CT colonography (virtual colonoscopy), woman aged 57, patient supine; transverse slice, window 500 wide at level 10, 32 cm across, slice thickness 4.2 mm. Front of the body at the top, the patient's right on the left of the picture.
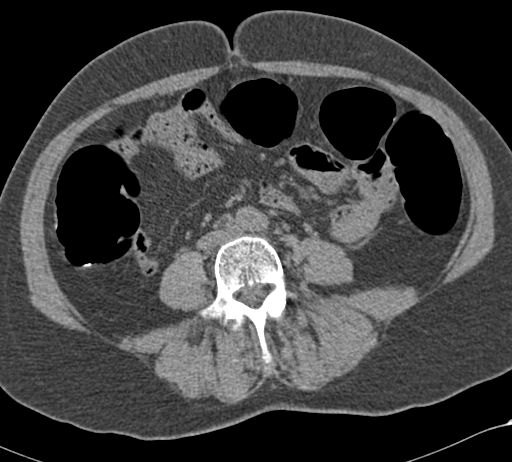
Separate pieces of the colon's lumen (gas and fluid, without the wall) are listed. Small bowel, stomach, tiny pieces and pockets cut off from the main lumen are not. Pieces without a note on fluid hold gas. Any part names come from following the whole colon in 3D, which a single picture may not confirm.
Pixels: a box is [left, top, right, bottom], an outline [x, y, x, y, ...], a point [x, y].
Level: about 1 cm above the iliac crests. 4 separate pieces of colon lumen.
1. Ascending colon near the cecum, on the patient's right: [57, 147, 138, 264]; 3.9 cm wide.
2. Transverse colon, near the midline: [226, 80, 294, 145]; 3.2 cm wide.
3. Transverse colon, on the patient's left: [320, 88, 394, 158]; 3.8 cm wide.
4. Descending colon, on the patient's left: [387, 116, 460, 231]; 3.7 cm wide.
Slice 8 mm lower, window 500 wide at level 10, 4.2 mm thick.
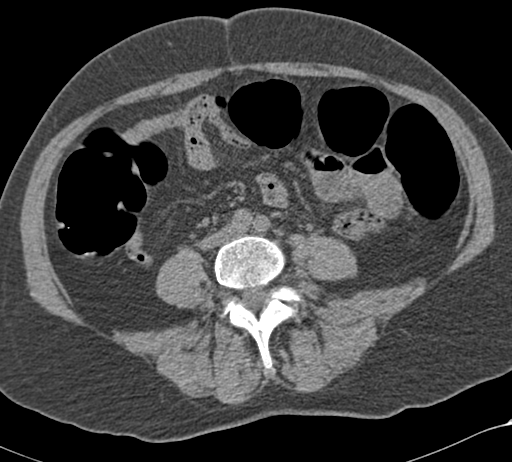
5 separate pieces of colon lumen.
1. Ascending colon near the cecum, on the patient's right: [57, 133, 144, 252]; 3.8 cm wide.
2. Cecum near the ascending colon, on the patient's right: [133, 146, 164, 181]; 1.6 cm wide.
3. Transverse colon, near the midline: [231, 81, 299, 147]; 3.3 cm wide.
4. Transverse colon, on the patient's left: [319, 88, 387, 154]; 3.2 cm wide.
5. Descending colon, on the patient's left: [387, 105, 457, 212]; 3.6 cm wide.
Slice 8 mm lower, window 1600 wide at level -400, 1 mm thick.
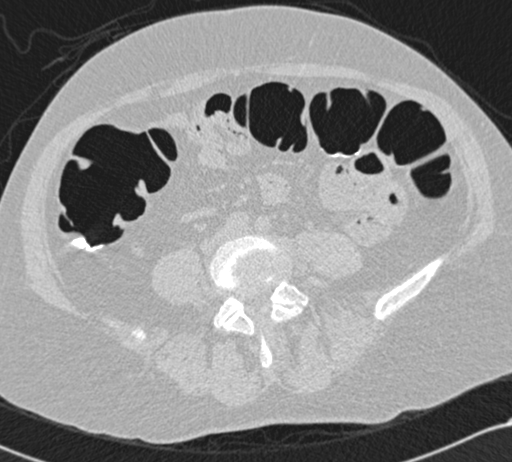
7 separate pieces of colon lumen.
1. Cecum near the ascending colon, on the patient's right: outline [100, 125, 135, 135, 144, 132, 168, 167, 169, 175, 161, 187, 150, 192, 139, 178, 133, 190, 144, 201, 142, 213, 124, 219, 116, 212, 111, 225, 122, 231, 120, 235, 112, 241, 91, 245, 81, 232, 60, 227, 61, 215, 74, 226, 60, 199, 60, 188, 69, 161, 74, 161, 81, 171, 93, 163, 73, 151, 88, 130]; 3.5 cm wide; gas, with bright residue at its wall.
2. Cecum, on the patient's right: outline [152, 129, 163, 130, 170, 136, 175, 147, 176, 156, 174, 159, 169, 159, 160, 149, 149, 132, 149, 130]; 1.0 cm wide.
3. Transverse colon, near the midline: [234, 96, 245, 125]; 0.7 cm wide.
4. Transverse colon, near the midline: [249, 83, 306, 151]; 3.1 cm wide.
5. Transverse colon, on the patient's left: [310, 88, 384, 153]; 3.0 cm wide; gas, with bright residue at its wall.
6. Junction of the sigmoid and descending colon, on the patient's left: [377, 101, 444, 164]; 3.2 cm wide.
7. Descending colon, on the patient's left: [412, 156, 450, 196]; 1.6 cm wide.